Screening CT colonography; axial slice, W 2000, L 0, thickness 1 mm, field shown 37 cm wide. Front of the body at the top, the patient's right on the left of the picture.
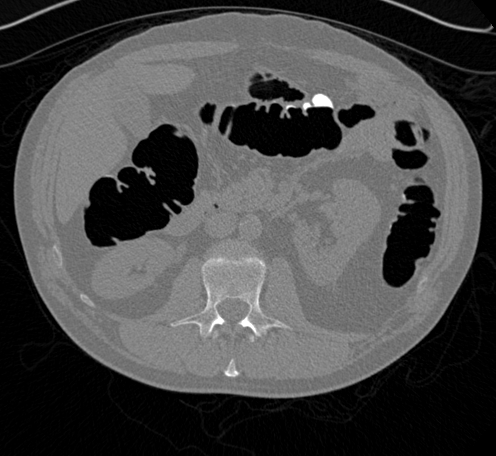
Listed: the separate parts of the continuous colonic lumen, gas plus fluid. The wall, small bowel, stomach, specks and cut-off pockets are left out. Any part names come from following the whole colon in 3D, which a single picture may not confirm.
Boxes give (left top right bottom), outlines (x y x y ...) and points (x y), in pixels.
Position: prone (face down), as the fluid layers on the front side.
The slice lies about 7 cm above the top of the iliac crests. The open lumen of the colon shows in 4 places.
1. Transverse colon running into the hepatic flexure, on the patient's right: outline (162 125 172 126 172 134 188 138 195 149 197 167 190 187 191 201 183 204 173 198 180 208 177 213 163 201 161 205 169 213 168 221 160 228 127 239 111 236 114 244 110 245 93 244 85 229 85 210 91 204 93 185 101 178 111 178 121 193 121 186 129 185 118 174 131 167 138 174 143 172 153 186 156 181 150 176 155 177 156 173 152 167 136 165 132 156 138 144); 3.5 cm wide; no fluid.
2. Transverse colon, near the midline: (201 104 214 122); 0.9 cm wide; gas-filled, no fluid.
3. Transverse colon, on the patient's left: (219 94 340 156); 3.3 cm wide; fluid fills about 5%, tagged bright, near 1190 HU, up to 13 mm deep, fluid at (301 94 332 110).
4. Descending colon, on the patient's left: outline (412 186 429 188 433 200 431 205 439 215 429 219 434 226 427 229 434 236 428 245 427 254 416 258 409 278 399 286 394 286 384 278 384 254 393 224 398 216 407 214 399 207 416 201 407 198 404 192); 3.0 cm wide; filled with gas.